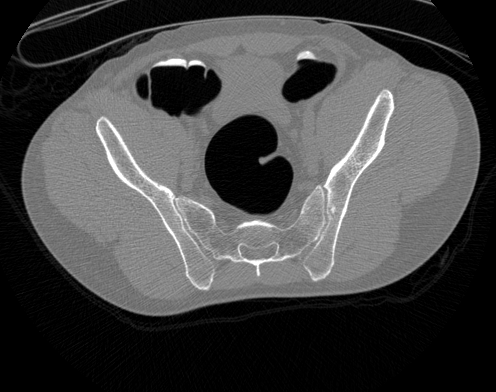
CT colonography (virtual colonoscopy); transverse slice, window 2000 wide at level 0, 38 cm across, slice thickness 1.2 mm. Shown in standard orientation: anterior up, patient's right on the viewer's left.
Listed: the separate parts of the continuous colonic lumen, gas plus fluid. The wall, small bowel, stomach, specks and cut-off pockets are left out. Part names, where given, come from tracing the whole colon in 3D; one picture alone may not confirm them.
Positions are pixels; a box gives two corners and an outline is an SVG path.
The fluid lies against the front wall of the bowel, so the patient is prone.
Height: about 7 cm below the top of the iliac crests. 4 separate pieces of colon lumen.
1. Cecum, on the patient's right: x1=137 y1=76 x2=147 y2=97; 0.8 cm wide; gas only.
2. Cecum, on the patient's right: x1=151 y1=59 x2=220 y2=115; 3.9 cm wide; 10% of it is fluid, tagged (990 HU), up to 8 mm deep, fluid at x1=154 y1=59 x2=204 y2=69.
3. Upper rectum or lowest sigmoid colon, across the midline: x1=205 y1=116 x2=292 y2=213; 4.0 cm wide; gas-filled, no fluid.
4. Sigmoid colon, on the patient's left: outline M303 51H309L326 60L327 64L334 67V74L332 79L320 90L306 98L290 101L283 94L284 84L303 65L299 63L297 58L298 54Z; 2.3 cm wide; fluid fills about 15%, tagged (670 HU), up to 9 mm deep, fluid at x1=297 y1=51 x2=326 y2=62.
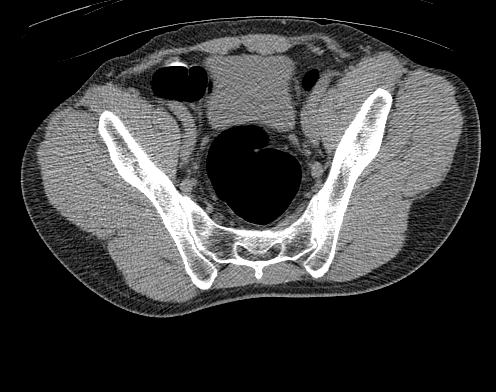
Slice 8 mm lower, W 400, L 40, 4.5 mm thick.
Colon lumen: 3 pieces.
1. Cecum, on the patient's right: x1=157 y1=63 x2=205 y2=97; 1.9 cm wide; no fluid.
2. Upper rectum or lowest sigmoid colon, near the midline: x1=208 y1=129 x2=299 y2=222; 5.0 cm wide; gas only.
3. Sigmoid colon, on the patient's left: x1=306 y1=72 x2=315 y2=85; 0.5 cm wide; no fluid.
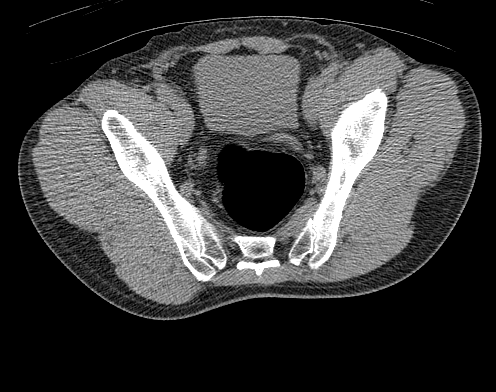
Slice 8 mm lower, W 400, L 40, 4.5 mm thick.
Colon lumen: 2 pieces.
1. Rectum near the sigmoid colon, near the midline: outline M277 155L289 156L299 163L303 174L301 192L286 213L272 225L263 229L249 227L230 212L226 197L247 196L259 171Z; 3.5 cm wide; gas-filled, no fluid.
2. Upper rectum or lowest sigmoid colon, near the midline: x1=236 y1=154 x2=264 y2=170; 0.6 cm wide; no fluid.